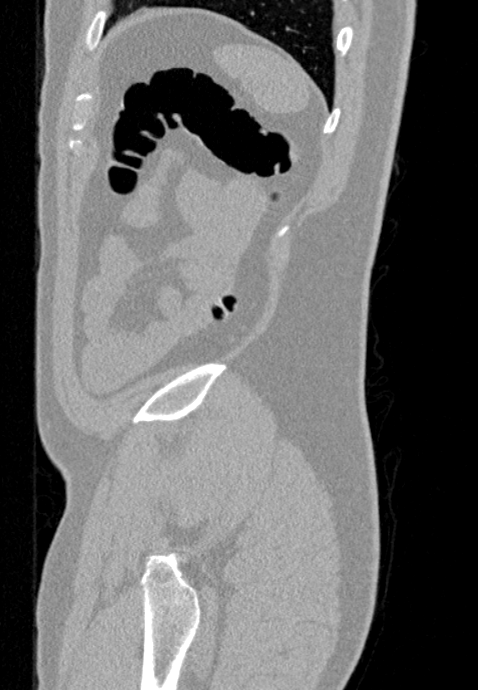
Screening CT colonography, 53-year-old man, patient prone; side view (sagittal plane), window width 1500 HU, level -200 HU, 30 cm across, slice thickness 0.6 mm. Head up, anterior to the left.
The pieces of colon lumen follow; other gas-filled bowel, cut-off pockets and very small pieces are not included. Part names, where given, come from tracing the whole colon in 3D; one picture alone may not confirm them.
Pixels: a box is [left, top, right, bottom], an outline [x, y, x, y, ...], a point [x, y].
The plane lies 11 cm left of the midline. Colon lumen: 2 pieces.
1. Transverse colon near the splenic flexure: [109, 167, 136, 193]; 1.5 cm wide; no fluid.
2. Descending colon running into the splenic flexure: outline [181, 68, 190, 69, 193, 78, 206, 75, 226, 90, 233, 101, 229, 110, 245, 111, 263, 136, 269, 132, 279, 134, 288, 146, 288, 169, 281, 172, 281, 163, 277, 161, 272, 174, 264, 176, 227, 164, 184, 125, 178, 112, 170, 114, 175, 127, 169, 126, 162, 112, 156, 113, 163, 127, 162, 136, 154, 136, 145, 128, 138, 132, 154, 143, 145, 155, 131, 149, 121, 151, 122, 155, 139, 158, 138, 167, 117, 160, 114, 132, 120, 113, 125, 110, 127, 90, 137, 83, 149, 85, 157, 72]; 3.2 cm wide; gas-filled, no fluid.